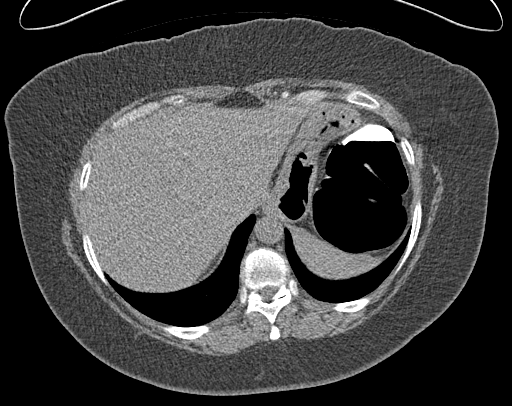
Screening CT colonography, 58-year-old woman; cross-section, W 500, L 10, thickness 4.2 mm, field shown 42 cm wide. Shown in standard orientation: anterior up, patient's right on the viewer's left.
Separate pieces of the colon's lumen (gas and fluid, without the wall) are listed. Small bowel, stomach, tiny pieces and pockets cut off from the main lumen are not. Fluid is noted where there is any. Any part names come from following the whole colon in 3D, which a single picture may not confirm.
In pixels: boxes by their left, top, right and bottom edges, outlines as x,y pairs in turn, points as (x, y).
The fluid lies against the anterior wall of the bowel, so the patient is prone (face down).
The slice lies about 19 cm above the iliac crests. The open lumen of the colon shows in one place.
1. Colonic loop, on the patient's left: (l=313, t=124, r=407, b=251); 4.6 cm wide; fluid fills about 10%, tagged (1060 HU), up to 20 mm deep, fluid at (l=336, t=124, r=393, b=147).